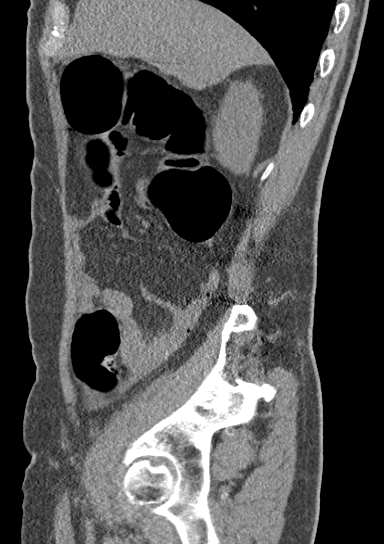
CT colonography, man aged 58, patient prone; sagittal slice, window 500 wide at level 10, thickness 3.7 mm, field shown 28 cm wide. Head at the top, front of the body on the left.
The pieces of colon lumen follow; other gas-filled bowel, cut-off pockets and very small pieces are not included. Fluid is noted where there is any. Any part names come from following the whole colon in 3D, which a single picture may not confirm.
Positions are pixels; a box gives two corners and an outline is an SVG path.
The plane lies 8 cm right of the midline. Colon lumen: 5 pieces.
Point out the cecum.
x1=151 y1=167 x2=230 y2=240, 4.5 cm wide.
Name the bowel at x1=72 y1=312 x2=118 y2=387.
Sigmoid colon, 3.0 cm wide.
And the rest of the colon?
Transverse colon running into the right colic (hepatic) flexure, x1=62 y1=58 x2=119 y2=131, 4.2 cm wide.
Transverse colon, x1=91 y1=146 x2=104 y2=165, 0.8 cm wide.
Right colic (hepatic) flexure running into the upper cecum or lowest ascending colon, outline M142 73L151 74L167 87L182 93L199 113L201 134L194 147L179 150L170 147L174 134L172 129L161 137L141 133L134 122L135 109L125 121L132 81Z, 3.5 cm wide.